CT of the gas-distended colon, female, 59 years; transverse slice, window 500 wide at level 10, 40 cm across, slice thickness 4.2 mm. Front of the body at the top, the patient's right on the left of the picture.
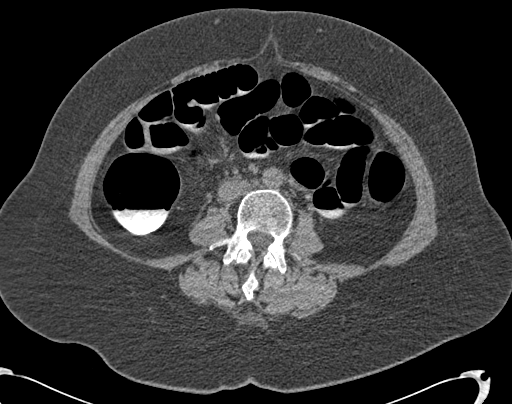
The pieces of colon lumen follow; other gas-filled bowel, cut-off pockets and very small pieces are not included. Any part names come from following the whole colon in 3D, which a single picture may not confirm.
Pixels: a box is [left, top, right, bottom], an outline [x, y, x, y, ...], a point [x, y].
The fluid lies against the back wall of the bowel, so the patient is supine.
The slice lies about 3 cm above the top of the iliac crests. The open lumen of the colon shows in 2 places.
Ascending colon, on the patient's right, at [105, 154, 178, 234]: 5.2 cm wide, about 30% fluid, tagged bright, near 380 HU, fluid at [110, 192, 167, 234]. Descending colon, on the patient's left, at [370, 153, 403, 200]: 2.6 cm wide, no fluid.